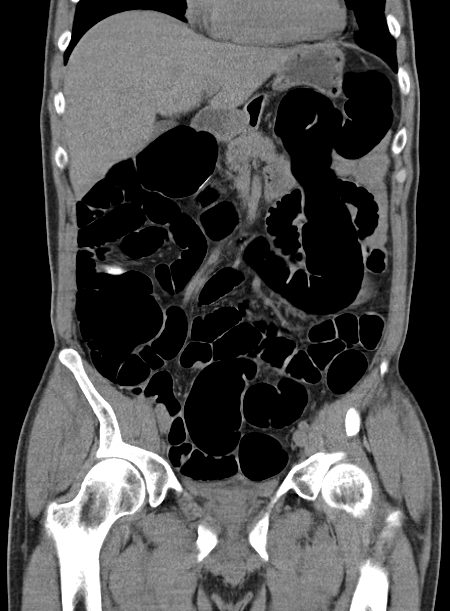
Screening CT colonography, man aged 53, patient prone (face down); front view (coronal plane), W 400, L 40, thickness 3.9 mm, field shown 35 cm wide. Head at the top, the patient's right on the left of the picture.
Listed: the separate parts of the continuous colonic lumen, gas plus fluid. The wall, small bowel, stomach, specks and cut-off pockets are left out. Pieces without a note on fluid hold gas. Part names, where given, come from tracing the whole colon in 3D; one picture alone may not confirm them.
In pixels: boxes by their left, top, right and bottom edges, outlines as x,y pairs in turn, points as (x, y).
11 separate pieces of colon lumen.
Cecum, on the patient's right, at (l=77, t=271, r=161, b=359): 4.9 cm wide, gas-filled; some tagged residue lies along the wall. Hepatic flexure, on the patient's right, at (l=113, t=166, r=131, b=180): 0.9 cm wide. Transverse colon running into the hepatic flexure, on the patient's right, at (l=137, t=127, r=215, b=196): 4.7 cm wide. Sigmoid colon near the rectum, near the midline, at (l=185, t=361, r=254, b=452): 4.2 cm wide. Transverse colon, near the midline, at (l=205, t=204, r=232, b=235): 2.0 cm wide. Sigmoid colon, near the midline, at (l=240, t=434, r=285, b=478): 2.5 cm wide. Sigmoid colon, on the patient's left, at (l=245, t=380, r=305, b=426): 2.6 cm wide. Transverse colon, on the patient's left, at (l=249, t=241, r=266, b=261): 1.2 cm wide. Transverse colon, on the patient's left, at outline (273,259,279,262,283,271,287,272,283,282,283,288,274,285,263,272,263,264): 1.4 cm wide. Transverse colon near the splenic flexure, on the patient's left, at outline (368,75,378,75,386,83,391,116,382,136,365,153,344,156,335,145,330,122,321,119,316,104,312,120,301,130,316,128,325,135,330,186,348,216,362,267,350,301,331,311,315,311,285,292,298,272,303,273,308,292,311,276,320,279,323,275,307,266,303,229,311,221,307,208,312,195,294,171,294,156,285,143,291,136,276,131,279,108,289,93,310,90,326,100,340,118,342,129,347,121,354,121,346,111,351,98,346,83,351,77): 4.0 cm wide. Junction of the sigmoid and descending colon, on the patient's left, at (l=328, t=351, r=365, b=392): 2.3 cm wide.